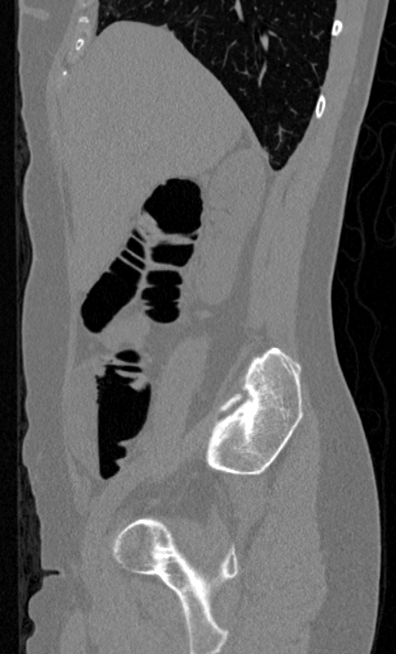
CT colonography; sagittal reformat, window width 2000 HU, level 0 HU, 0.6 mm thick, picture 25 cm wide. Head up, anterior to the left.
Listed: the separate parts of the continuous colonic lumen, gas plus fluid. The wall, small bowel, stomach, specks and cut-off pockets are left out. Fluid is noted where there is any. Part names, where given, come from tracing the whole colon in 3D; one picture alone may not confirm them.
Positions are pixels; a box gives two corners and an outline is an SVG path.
Position: prone, as the fluid layers on the front side.
The plane lies 6 cm right of the midline. The open lumen of the colon shows in 8 places.
1. Cecum-ascending junction: x1=67 y1=363 x2=149 y2=478; 4.0 cm wide; 40% of it is fluid, untagged (20 HU), up to 24 mm deep, fluid at x1=67 y1=363 x2=104 y2=476.
2. Transverse colon near the right colic (hepatic) flexure: outline M116 259L138 271L136 288L129 300L100 330L95 332L84 323L82 306L101 276L112 272L110 266Z; 2.2 cm wide.
3. Ascending colon near the cecum: x1=117 y1=351 x2=138 y2=361; 0.7 cm wide.
4. Transverse colon near the right colic (hepatic) flexure: x1=122 y1=251 x2=143 y2=268; 0.4 cm wide.
5. Right colic (hepatic) flexure: x1=127 y1=238 x2=143 y2=256; 0.6 cm wide.
6. Ascending colon: x1=142 y1=271 x2=181 y2=322; 1.5 cm wide.
7. Right colic (hepatic) flexure: x1=144 y1=179 x2=201 y2=233; 3.0 cm wide.
8. Ascending colon near the right colic (hepatic) flexure: x1=152 y1=244 x2=192 y2=265; 1.2 cm wide.